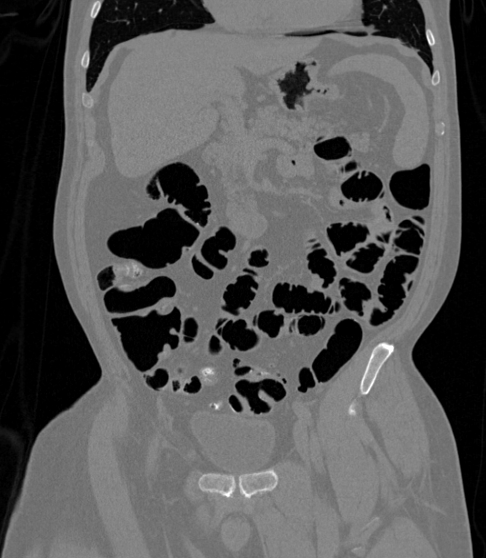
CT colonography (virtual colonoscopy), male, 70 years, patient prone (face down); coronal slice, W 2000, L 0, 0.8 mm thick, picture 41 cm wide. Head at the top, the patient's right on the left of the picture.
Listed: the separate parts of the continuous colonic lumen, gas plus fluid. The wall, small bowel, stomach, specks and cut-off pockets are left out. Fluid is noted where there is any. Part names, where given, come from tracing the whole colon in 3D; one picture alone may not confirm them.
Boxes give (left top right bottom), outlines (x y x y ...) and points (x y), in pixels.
The open lumen of the colon shows in 10 places.
1. Cecum, on the patient's right: outline (157 277 166 277 172 281 175 290 171 296 162 296 151 305 127 311 115 311 107 308 104 298 110 289 130 292 145 287); 1.8 cm wide.
2. Transverse colon near the hepatic flexure, on the patient's right: outline (164 209 174 209 198 231 189 246 183 245 180 248 180 255 174 262 152 268 135 258 119 256 109 248 108 240 115 232 136 227 142 229 147 221 155 219); 3.7 cm wide.
3. Cecum, on the patient's right: outline (174 308 179 311 179 329 178 331 171 327 168 332 177 336 176 347 171 348 167 342 164 343 150 368 144 370 137 368 129 358 123 346 122 334 112 319 130 316 143 318 153 310 163 316); 3.5 cm wide.
4. Transverse colon running into the hepatic flexure, on the patient's right: outline (177 163 192 169 198 179 195 186 203 186 206 189 207 196 203 201 208 202 209 207 201 209 210 211 206 215 204 225 186 214 185 211 189 209 181 203 176 204 175 198 171 202 168 201 169 195 165 194 157 175 153 180 159 192 158 197 153 198 148 191 148 186 161 169); 2.8 cm wide.
5. Sigmoid colon, near the midline: (229 395 241 410); 0.6 cm wide.
6. Sigmoid colon, near the midline: (235 367 249 374); 0.5 cm wide.
7. Sigmoid colon, near the midline: outline (268 379 279 383 284 389 285 393 280 399 276 400 263 388 259 388 257 390 257 396 266 404 268 409 265 411 255 412 253 408 251 409 252 408 248 398 236 388 236 384 242 380 249 383 258 383); 1.3 cm wide.
8. Sigmoid colon, on the patient's left: (298 369 314 391); 1.1 cm wide.
9. Junction of the sigmoid and descending colon, on the patient's left: outline (346 319 352 320 359 326 361 330 359 344 351 356 328 379 319 381 312 367 313 363 320 352 328 348 327 344 336 332 337 325); 2.3 cm wide.
10. Descending colon, on the patient's left: (390 164 429 208); 3.0 cm wide.